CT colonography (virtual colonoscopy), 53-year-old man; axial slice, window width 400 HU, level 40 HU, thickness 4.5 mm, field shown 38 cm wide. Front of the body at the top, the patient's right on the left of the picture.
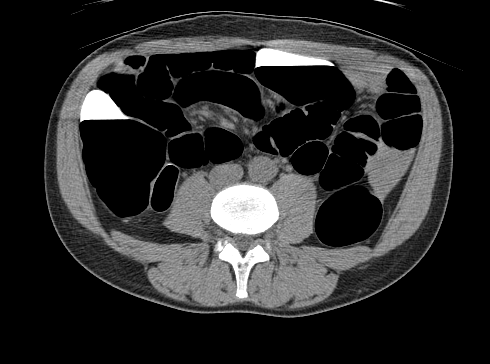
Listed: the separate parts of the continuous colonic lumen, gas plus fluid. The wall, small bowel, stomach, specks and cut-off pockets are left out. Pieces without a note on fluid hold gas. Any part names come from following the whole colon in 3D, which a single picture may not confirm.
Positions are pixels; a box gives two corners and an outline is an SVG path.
Position: prone, as the fluid layers on the front side.
Level: about 1 cm above the top of the iliac crests. The open lumen of the colon shows in 4 places.
1. Colonic loop, on the patient's right: x1=81 y1=91 x2=163 y2=215; 5.4 cm wide; about 15% fluid, tagged (980 HU), up to 24 mm deep, fluid at x1=81 y1=91 x2=127 y2=121.
2. Colonic loop, near the midline: x1=176 y1=73 x2=257 y2=115; 2.5 cm wide.
3. Colonic loop, on the patient's left: outline M263 49L331 63L352 91L349 103L345 105L335 95L295 103L282 92L265 85L256 74L259 52Z; 3.5 cm wide; about 25% fluid, tagged bright, near 910 HU, up to 15 mm deep, fluid at x1=257 y1=49 x2=333 y2=67.
4. Colonic loop, on the patient's left: x1=316 y1=195 x2=380 y2=245; 3.7 cm wide.
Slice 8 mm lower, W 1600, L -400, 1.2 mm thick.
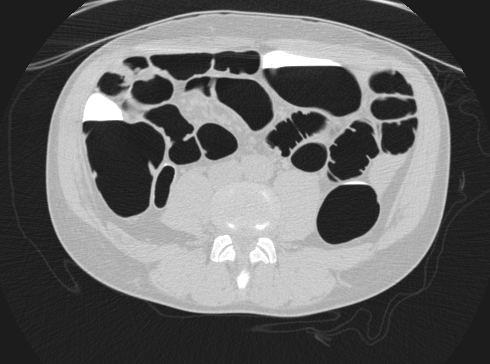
5 separate pieces of colon lumen.
1. Colonic loop, on the patient's right: outline M93 94L115 104L124 123L142 122L162 137L160 162L155 167L147 161L151 176L148 205L135 214L116 213L98 188V174L92 169L86 142L90 131L83 130L84 109Z; 4.7 cm wide; about 15% fluid, tagged bright, near 980 HU, up to 23 mm deep, fluid at x1=83 y1=94 x2=123 y2=122.
2. Colonic loop, on the patient's right: x1=186 y1=77 x2=209 y2=95; 0.7 cm wide.
3. Colonic loop, near the midline: outline M218 78L251 80L257 83L268 97L271 118L260 128L252 129L240 114L219 99L216 90Z; 2.7 cm wide.
4. Colonic loop, on the patient's left: x1=263 y1=52 x2=360 y2=115; 3.9 cm wide; fluid fills about 20%, tagged bright, near 940 HU, up to 15 mm deep, fluid at x1=263 y1=52 x2=340 y2=70.
5. Colonic loop, on the patient's left: x1=317 y1=185 x2=378 y2=243; 4.1 cm wide; gas, with bright residue at its wall.
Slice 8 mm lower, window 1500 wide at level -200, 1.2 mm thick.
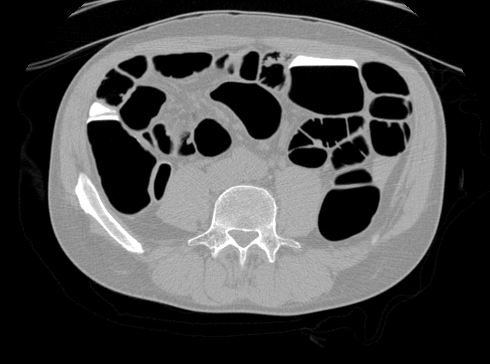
The open lumen of the colon shows in 5 places.
1. Colonic loop, on the patient's right: outline M94 103L112 110L126 133L155 159L146 187L149 201L132 213L118 210L103 187L88 136L87 119Z; 4.0 cm wide; fluid fills about 10%, tagged (850 HU), up to 16 mm deep, fluid at x1=87 y1=103 x2=118 y2=123.
2. Colonic loop, near the midline: outline M227 82L256 84L276 100L280 107L279 122L269 136L264 138L252 136L243 121L227 104L211 96V92Z; 3.1 cm wide.
3. Colonic loop, on the patient's left: x1=289 y1=56 x2=362 y2=114; 4.3 cm wide; about 15% fluid, tagged bright, near 920 HU, up to 10 mm deep, fluid at x1=290 y1=56 x2=357 y2=68.
4. Colonic loop, on the patient's left: x1=318 y1=186 x2=378 y2=240; 3.6 cm wide.
5. Colonic loop, on the patient's left: x1=336 y1=170 x2=370 y2=183; 0.9 cm wide.